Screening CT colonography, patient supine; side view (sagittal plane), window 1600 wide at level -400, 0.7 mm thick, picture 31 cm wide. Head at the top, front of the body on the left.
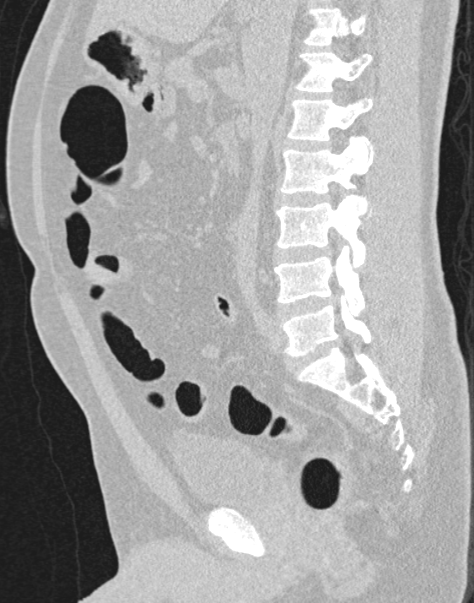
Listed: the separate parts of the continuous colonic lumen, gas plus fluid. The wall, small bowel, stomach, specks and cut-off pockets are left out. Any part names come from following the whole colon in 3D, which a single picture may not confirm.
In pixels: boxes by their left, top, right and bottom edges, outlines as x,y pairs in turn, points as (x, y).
The plane lies in the midline. The open lumen of the colon shows in 6 places.
Transverse colon at (l=61, t=86, r=126, b=178): 4.0 cm wide, no fluid. Transverse colon at (l=99, t=169, r=120, b=182): 0.6 cm wide, filled with gas. Sigmoid colon at (l=176, t=382, r=200, b=414): 1.5 cm wide, gas only. Rectum near the sigmoid colon at (l=229, t=386, r=270, b=434): 2.2 cm wide, gas-filled, no fluid. Rectum at (l=271, t=418, r=284, b=435): 0.6 cm wide, filled with gas. Rectum at (l=302, t=458, r=338, b=508): 2.3 cm wide, gas only.